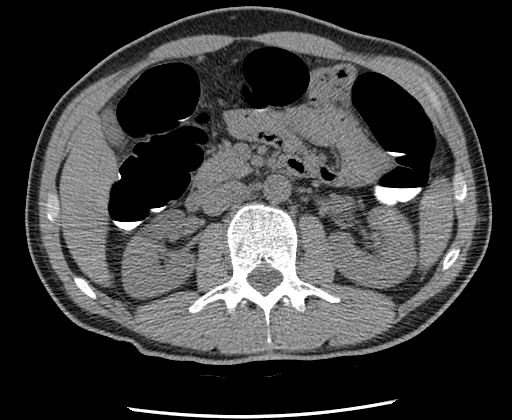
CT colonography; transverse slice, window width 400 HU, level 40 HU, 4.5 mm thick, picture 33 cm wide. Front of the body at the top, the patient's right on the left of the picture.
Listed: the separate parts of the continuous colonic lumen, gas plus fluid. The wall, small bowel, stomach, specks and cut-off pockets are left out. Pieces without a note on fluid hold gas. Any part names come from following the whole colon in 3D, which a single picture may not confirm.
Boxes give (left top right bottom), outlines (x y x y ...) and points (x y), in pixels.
Patient supine: fluid settles along the back wall.
Level: about 7 cm above the top of the iliac crests. The open lumen of the colon shows in 5 places.
Right colic (hepatic) flexure running into the ascending colon, on the patient's right, at outline (184 128 199 130 204 139 184 138 200 149 202 158 195 167 184 169 189 179 183 190 166 199 159 211 145 207 146 215 138 224 130 228 116 224 111 213 113 191 122 179 122 166 129 158 139 158 136 146 174 135): 3.4 cm wide, about 5% fluid, contrast-tagged, about 1140 HU, up to 7 mm deep, fluid at (151 205 163 211) and (114 219 140 228). Transverse colon running into the right colic (hepatic) flexure, on the patient's right, at (118 64 197 135): 3.5 cm wide. Transverse colon, near the midline, at (244 48 307 104): 3.4 cm wide. Descending colon, on the patient's left, at outline (369 74 392 82 421 108 431 136 423 171 400 162 411 155 403 150 386 148 358 109 354 89 357 82): 3.4 cm wide, gas-filled; some tagged residue lies along the wall. Descending colon, on the patient's left, at (381 168 424 201): 2.0 cm wide, about 50% fluid, contrast-tagged, about 1100 HU, up to 11 mm deep, fluid at (381 185 419 201).